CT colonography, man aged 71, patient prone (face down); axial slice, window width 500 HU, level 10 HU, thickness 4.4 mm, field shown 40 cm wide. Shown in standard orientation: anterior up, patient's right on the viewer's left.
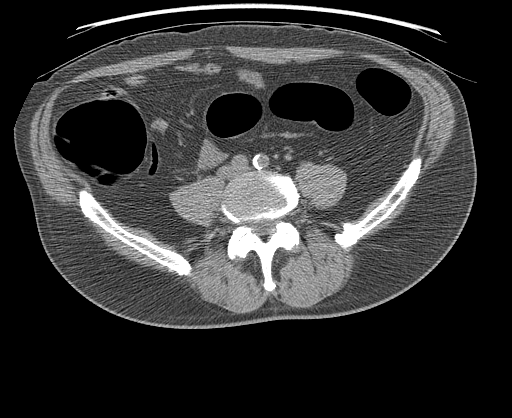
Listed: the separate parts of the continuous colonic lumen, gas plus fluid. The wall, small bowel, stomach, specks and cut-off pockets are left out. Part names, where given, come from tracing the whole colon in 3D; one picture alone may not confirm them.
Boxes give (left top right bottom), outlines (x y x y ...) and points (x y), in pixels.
Height: about 1 cm below the iliac crests. Colon lumen: 4 pieces.
1. Cecum, on the patient's right: (56 93 145 171); 5.1 cm wide; almost all gas.
2. Sigmoid colon, near the midline: (207 94 259 136); 3.1 cm wide; gas only.
3. Sigmoid colon, on the patient's left: (271 84 352 129); 3.0 cm wide; filled with gas.
4. Sigmoid-descending junction, on the patient's left: (358 70 409 114); 3.0 cm wide; no fluid.
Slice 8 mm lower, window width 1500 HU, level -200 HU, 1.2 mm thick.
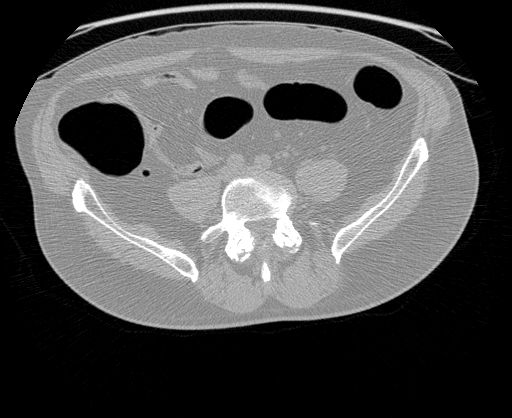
4 separate pieces of colon lumen.
1. Cecum, on the patient's right: (59 95 143 175); 5.2 cm wide; about 5% fluid, untagged (30 HU), fluid at (96 95 133 112).
2. Sigmoid colon, near the midline: (204 97 252 138); 2.8 cm wide; no fluid.
3. Sigmoid colon, on the patient's left: (264 83 346 122); 2.8 cm wide; gas-filled, no fluid.
4. Sigmoid-descending junction, on the patient's left: (354 66 401 107); 2.8 cm wide; filled with gas.
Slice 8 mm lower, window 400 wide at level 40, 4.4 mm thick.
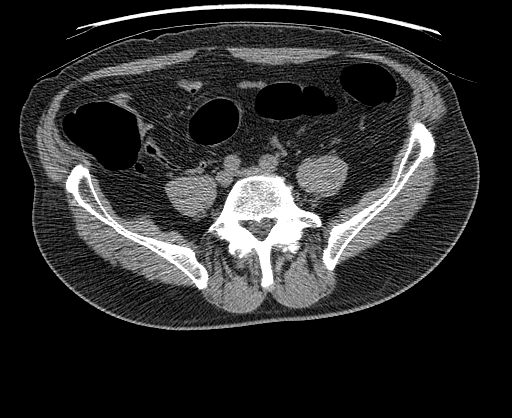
Colon lumen: 5 pieces.
1. Cecum, on the patient's right: (64 101 138 167); 4.2 cm wide; 5% of it is fluid, untagged (10 HU), fluid at (109 101 133 117).
2. Sigmoid colon, on the patient's right: (191 100 237 143); 3.0 cm wide; gas only.
3. Sigmoid colon, near the midline: (256 84 301 117); 2.5 cm wide; gas only.
4. Sigmoid colon, on the patient's left: (303 89 322 112); 1.5 cm wide; gas-filled, no fluid.
5. Sigmoid-descending junction, on the patient's left: (342 65 394 104); 2.9 cm wide; gas only.